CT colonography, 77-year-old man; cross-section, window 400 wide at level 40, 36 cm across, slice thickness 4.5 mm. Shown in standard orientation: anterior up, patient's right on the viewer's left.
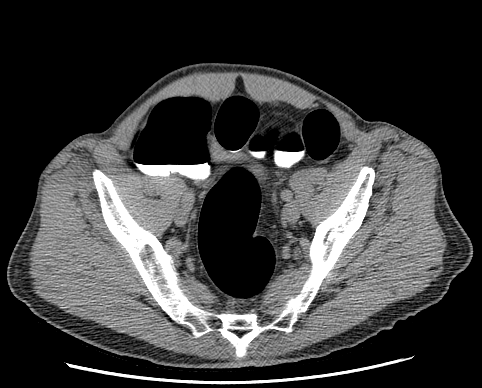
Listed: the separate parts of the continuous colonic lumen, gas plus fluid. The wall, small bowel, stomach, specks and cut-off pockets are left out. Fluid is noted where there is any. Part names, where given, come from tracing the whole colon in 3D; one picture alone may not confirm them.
Positions are pixels; a box gives two corners and an outline is an SVG path.
The fluid lies against the posterior wall of the bowel, so the patient is supine (lying on the back).
Level: about 9 cm below the top of the iliac crests. The open lumen of the colon shows in 5 places.
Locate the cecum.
On the patient's right, x1=134 y1=99 x2=210 y2=176, 4.3 cm wide, fluid fills about 15%, tagged bright, near 1030 HU, up to 12 mm deep, fluid at x1=137 y1=161 x2=208 y2=176.
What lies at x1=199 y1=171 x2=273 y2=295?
Rectum near the sigmoid colon, 4.3 cm wide.
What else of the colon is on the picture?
Sigmoid colon, near the midline, x1=215 y1=98 x2=257 y2=149, 2.8 cm wide.
Sigmoid colon, on the patient's left, outline M293 138L298 141L300 147L299 150L302 152L300 156L292 163L287 166H283L278 162V152L282 150L284 151L287 144Z, 1.3 cm wide, 70% of it is fluid, tagged (1100 HU), up to 13 mm deep, fluid at x1=278 y1=149 x2=302 y2=166.
Sigmoid colon, on the patient's left, x1=303 y1=111 x2=338 y2=158, 2.6 cm wide.
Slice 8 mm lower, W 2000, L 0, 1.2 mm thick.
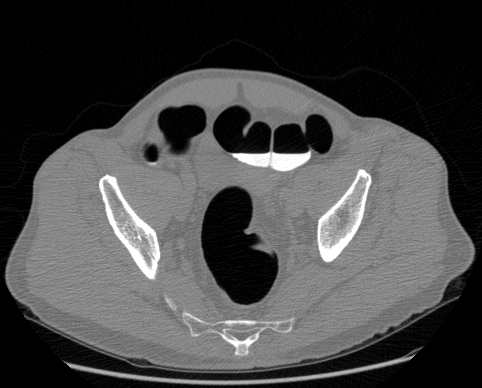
Colon lumen: 4 pieces.
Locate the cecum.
On the patient's right, x1=146 y1=145 x2=157 y2=164, 0.8 cm wide; on the patient's right, x1=159 y1=106 x2=205 y2=152, 2.5 cm wide.
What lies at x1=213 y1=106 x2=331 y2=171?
Sigmoid colon, 2.5 cm wide, about 25% fluid, tagged bright, near 1040 HU, up to 16 mm deep, fluid at x1=230 y1=150 x2=311 y2=171.
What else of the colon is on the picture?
Rectum near the sigmoid colon, near the midline, outline M234 187L246 192L250 199L251 214L242 231L254 234L257 239L249 247L276 258L277 270L269 289L250 303L236 302L218 284L202 246L209 204L224 189Z, 3.9 cm wide.
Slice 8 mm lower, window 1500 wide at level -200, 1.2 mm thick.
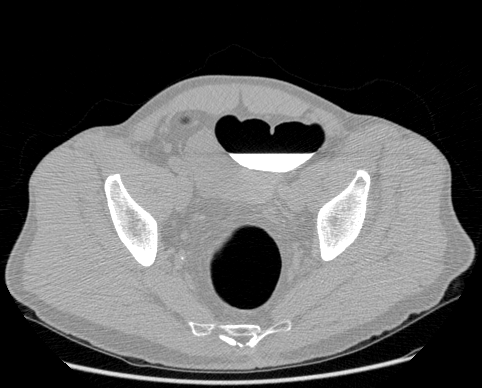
Colon lumen: 2 pieces.
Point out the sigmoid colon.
Near the midline, x1=215 y1=116 x2=323 y2=171, 3.3 cm wide, 30% of it is fluid, tagged (1040 HU), up to 16 mm deep, fluid at x1=229 y1=150 x2=313 y2=171.
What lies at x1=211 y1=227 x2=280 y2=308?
Rectum, 4.7 cm wide.